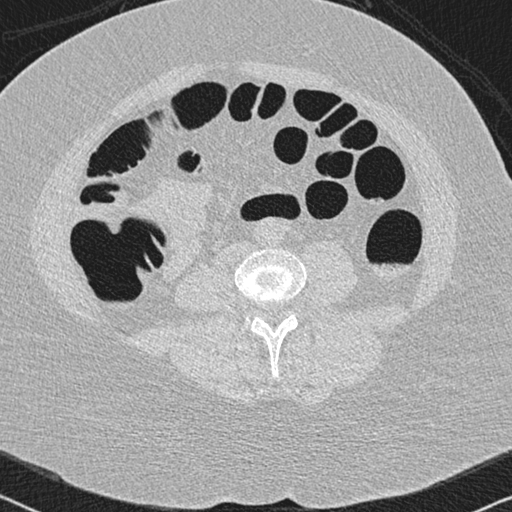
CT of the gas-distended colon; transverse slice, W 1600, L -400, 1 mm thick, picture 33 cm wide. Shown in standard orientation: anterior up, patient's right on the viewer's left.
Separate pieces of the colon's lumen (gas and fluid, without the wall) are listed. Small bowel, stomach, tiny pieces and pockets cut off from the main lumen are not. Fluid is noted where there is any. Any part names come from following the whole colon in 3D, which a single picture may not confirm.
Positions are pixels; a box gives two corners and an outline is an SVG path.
Position: supine (lying on the back), as the fluid layers on the posterior side.
Height: about 2 cm above the top of the iliac crests. Colon lumen: 6 pieces.
Loop of colon, on the patient's right, at x1=71 y1=218 x2=164 y2=300: 3.3 cm wide. Loop of colon, on the patient's right, at x1=172 y1=82 x2=225 y2=128: 2.4 cm wide. Loop of colon, near the midline, at x1=241 y1=194 x2=299 y2=220: 1.4 cm wide. Loop of colon, on the patient's left, at x1=306 y1=181 x2=347 y2=218: 2.4 cm wide. Loop of colon, on the patient's left, at x1=355 y1=147 x2=404 y2=199: 3.0 cm wide. Loop of colon, on the patient's left, at x1=366 y1=210 x2=421 y2=278: 3.3 cm wide, 20% of it is fluid, not tagged, about 20 HU, up to 14 mm deep, fluid at x1=372 y1=257 x2=416 y2=278.
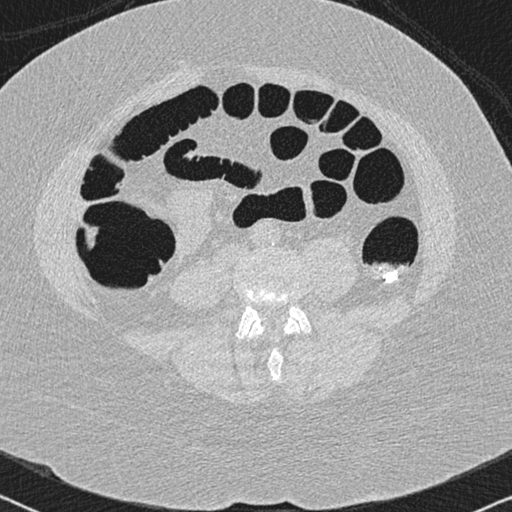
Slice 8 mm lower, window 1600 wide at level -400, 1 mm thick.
The open lumen of the colon shows in 5 places.
Loop of colon, on the patient's right, at x1=77 y1=202 x2=174 y2=287: 4.1 cm wide. Loop of colon, near the midline, at x1=233 y1=187 x2=304 y2=226: 1.9 cm wide. Loop of colon, on the patient's left, at x1=311 y1=181 x2=345 y2=217: 1.9 cm wide. Loop of colon, on the patient's left, at x1=354 y1=148 x2=403 y2=203: 3.0 cm wide. Loop of colon, on the patient's left, at x1=363 y1=217 x2=417 y2=281: 3.2 cm wide, 25% of it is fluid, about 140 HU, up to 14 mm deep, fluid at x1=366 y1=260 x2=412 y2=281.
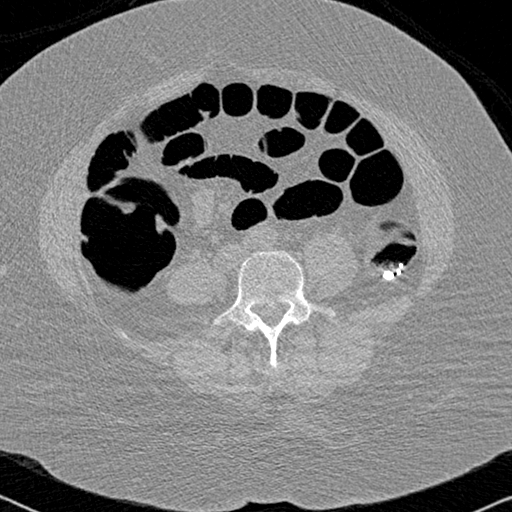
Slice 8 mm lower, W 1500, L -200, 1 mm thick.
Colon lumen: 5 pieces.
Loop of colon, on the patient's right, at x1=81 y1=178 x2=178 y2=290: 4.5 cm wide. Loop of colon, near the midline, at x1=232 y1=199 x2=266 y2=229: 1.6 cm wide. Loop of colon, near the midline, at x1=273 y1=180 x2=342 y2=219: 2.1 cm wide. Loop of colon, on the patient's left, at x1=350 y1=150 x2=402 y2=205: 2.9 cm wide. Loop of colon, on the patient's left, at outline M390 244L415 247L414 253L406 259L407 263L401 273L390 280L377 276L371 265L373 256L381 252Z: 1.9 cm wide, both gas and fluid.